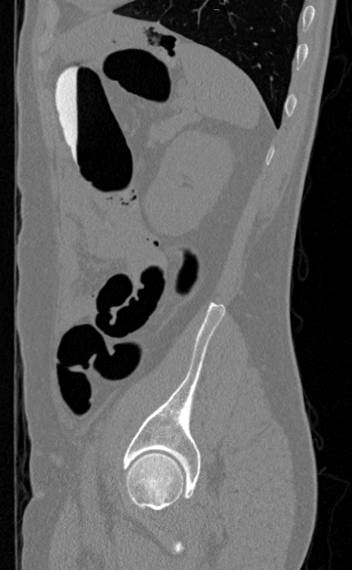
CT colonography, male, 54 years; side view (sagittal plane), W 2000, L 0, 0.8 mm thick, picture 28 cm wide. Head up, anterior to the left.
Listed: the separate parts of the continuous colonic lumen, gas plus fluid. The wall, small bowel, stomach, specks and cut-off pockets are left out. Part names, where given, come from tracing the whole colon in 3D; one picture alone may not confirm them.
In pixels: boxes by their left, top, right and bottom edges, outlines as x,y pairs in turn, points as (x, y).
Position: prone (lying on the front), as the fluid layers on the anterior side.
The plane lies 7 cm left of the midline. The open lumen of the colon shows in 4 places.
| Part | Place | Width | Content |
| --- | --- | --- | --- |
| colon | outline (74,67,86,68,98,77,129,150,131,174,121,188,103,190,95,186,81,173,66,141,55,91,60,75) | 4.2 cm | fluid fills about 25%, tagged (760 HU), up to 20 mm deep, fluid at (l=55, t=67, r=79, b=161) |
| colon | outline (84,324,91,325,101,336,110,356,116,350,115,345,132,344,137,347,139,357,130,373,118,379,102,376,94,366,96,352,88,358,85,368,80,363,67,365,68,370,81,372,89,384,89,406,77,413,61,392,58,350,64,335,74,326) | 2.6 cm | filled with gas |
| colon | (l=104, t=49, r=169, b=100) | 3.3 cm | gas only |
| colon | outline (187,253,194,257,197,266,195,279,188,290,183,293,179,292,177,287,179,273,184,264,186,258,185,255) | 1.3 cm | gas only |